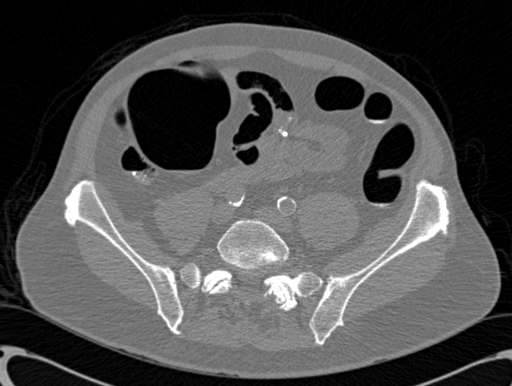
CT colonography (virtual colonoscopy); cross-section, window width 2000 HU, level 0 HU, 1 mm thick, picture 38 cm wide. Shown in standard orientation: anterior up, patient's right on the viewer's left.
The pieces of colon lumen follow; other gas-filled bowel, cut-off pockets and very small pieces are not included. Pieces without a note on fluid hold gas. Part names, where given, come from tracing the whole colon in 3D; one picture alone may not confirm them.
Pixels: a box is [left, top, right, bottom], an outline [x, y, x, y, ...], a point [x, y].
Patient supine (face up): fluid settles along the posterior wall.
Height: about 4 cm below the top of the iliac crests. 4 separate pieces of colon lumen.
1. Loop of colon, on the patient's right: [128, 69, 229, 176]; 6.3 cm wide; a little fluid, not tagged, about 50 HU, up to 6 mm deep, fluid at [171, 169, 197, 176].
2. Loop of colon, on the patient's left: [315, 77, 363, 110]; 2.4 cm wide.
3. Loop of colon, on the patient's left: outline [399, 124, 405, 125, 411, 133, 412, 151, 399, 166, 376, 170, 378, 179, 398, 177, 399, 189, 390, 201, 369, 200, 364, 191, 365, 174, 380, 141]; 2.4 cm wide; gas, with bright residue at its wall.
4. Loop of colon, on the patient's left: [365, 93, 391, 118]; 1.8 cm wide; gas, with bright residue at its wall.